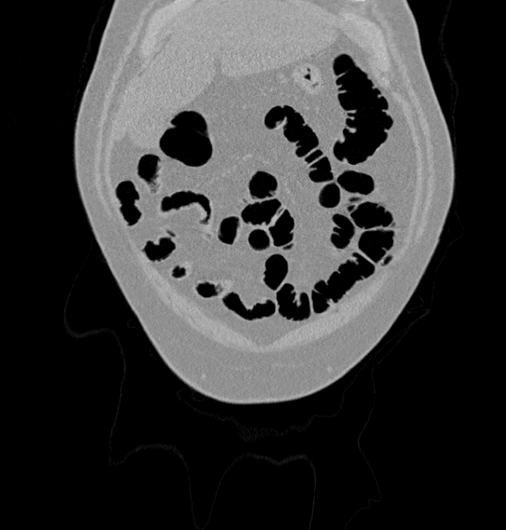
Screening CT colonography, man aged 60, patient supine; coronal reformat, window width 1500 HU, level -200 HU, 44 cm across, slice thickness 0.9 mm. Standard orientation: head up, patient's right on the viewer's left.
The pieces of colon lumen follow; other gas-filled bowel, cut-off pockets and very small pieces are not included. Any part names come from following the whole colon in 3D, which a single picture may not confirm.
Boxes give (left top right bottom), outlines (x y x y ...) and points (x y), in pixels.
Colon lumen: 2 pieces.
1. Transverse colon, on the patient's right: (160 112 211 165); 3.3 cm wide; gas only.
2. Left colic (splenic) flexure running into the transverse colon, on the patient's left: outline (341 55 348 56 371 82 370 87 379 91 377 98 383 97 387 105 380 110 392 121 389 128 383 129 385 139 371 155 352 164 345 156 339 159 334 153 335 144 346 139 343 130 347 129 350 133 357 130 346 121 348 118 353 120 355 116 348 114 354 114 357 110 345 109 339 100 339 94 347 90 339 89 343 85 336 81 348 72 335 73 334 63); 2.6 cm wide; gas-filled, no fluid.